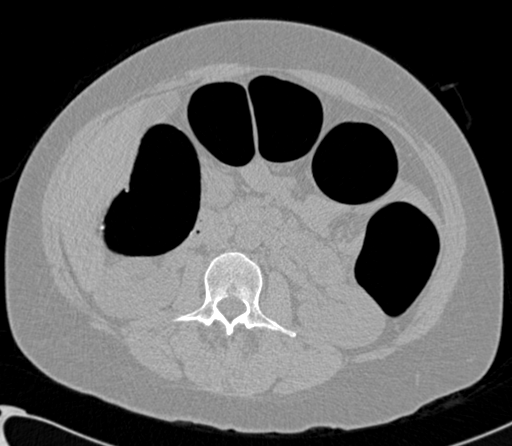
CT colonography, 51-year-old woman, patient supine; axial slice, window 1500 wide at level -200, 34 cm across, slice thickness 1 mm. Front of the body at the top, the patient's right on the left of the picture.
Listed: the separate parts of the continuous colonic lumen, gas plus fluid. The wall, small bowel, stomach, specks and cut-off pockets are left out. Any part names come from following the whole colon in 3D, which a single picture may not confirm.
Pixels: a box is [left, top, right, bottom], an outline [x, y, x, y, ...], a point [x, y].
Height: about 8 cm above the top of the iliac crests. The open lumen of the colon shows in 5 places.
Colon, on the patient's right, at [104, 124, 199, 255]: 4.9 cm wide, gas-filled, no fluid. Colon, near the midline, at [188, 82, 254, 165]: 4.0 cm wide, gas only. Colon, on the patient's left, at [249, 76, 322, 161]: 4.4 cm wide, no fluid. Colon, on the patient's left, at [312, 123, 397, 203]: 5.3 cm wide, no fluid. Colon, on the patient's left, at [355, 202, 438, 315]: 4.9 cm wide, gas only.